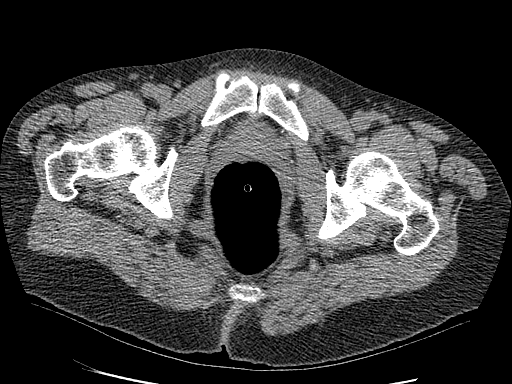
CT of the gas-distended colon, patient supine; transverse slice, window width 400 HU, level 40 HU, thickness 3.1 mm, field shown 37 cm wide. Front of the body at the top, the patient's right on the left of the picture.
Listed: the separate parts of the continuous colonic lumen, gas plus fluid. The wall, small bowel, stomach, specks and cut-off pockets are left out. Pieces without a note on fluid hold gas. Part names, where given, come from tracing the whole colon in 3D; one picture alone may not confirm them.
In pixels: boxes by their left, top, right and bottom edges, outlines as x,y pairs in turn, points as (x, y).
Height: about 15 cm below the iliac crests. One piece of colon lumen.
| Part | Side | Place | Width |
| --- | --- | --- | --- |
| rectum near the sigmoid colon | near the midline | (l=214, t=163, r=279, b=271) | 4.5 cm |
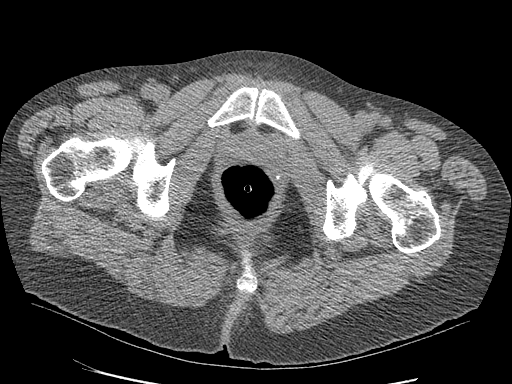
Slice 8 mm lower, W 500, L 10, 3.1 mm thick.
The open lumen of the colon shows in one place.
| Part | Side | Place | Width |
| --- | --- | --- | --- |
| rectum | near the midline | (l=223, t=167, r=272, b=214) | 2.9 cm |
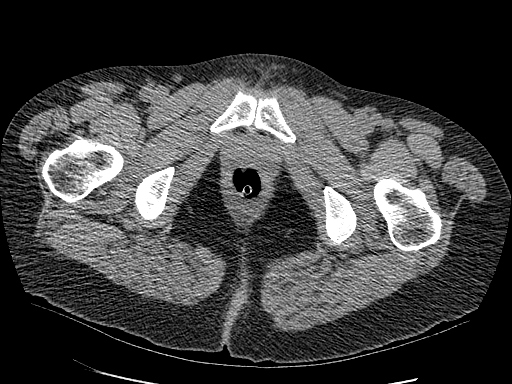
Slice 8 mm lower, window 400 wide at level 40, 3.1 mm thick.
One piece of colon lumen.
| Part | Side | Place | Width |
| --- | --- | --- | --- |
| rectum | near the midline | outline (238,170,241,175,245,174,247,171,255,173,258,179,258,191,256,193,251,195,254,192,253,186,250,183,244,181,242,182,244,184,242,187,239,189,238,188,235,182,235,173) | 0.8 cm |